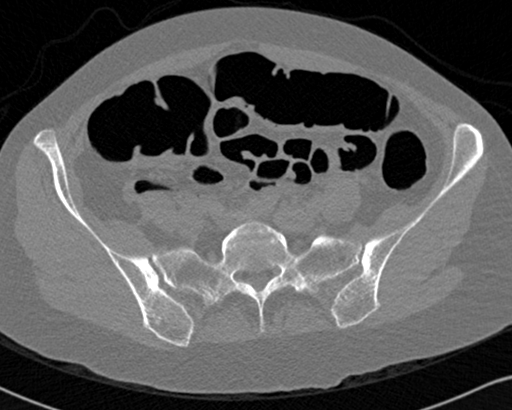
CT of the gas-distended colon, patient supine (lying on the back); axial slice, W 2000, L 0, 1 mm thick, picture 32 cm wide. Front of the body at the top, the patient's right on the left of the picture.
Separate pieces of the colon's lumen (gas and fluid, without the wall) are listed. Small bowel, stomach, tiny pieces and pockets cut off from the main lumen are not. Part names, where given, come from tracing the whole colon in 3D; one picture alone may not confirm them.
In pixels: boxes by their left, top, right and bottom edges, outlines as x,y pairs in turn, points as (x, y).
Level: about 5 cm below the iliac crests. 3 separate pieces of colon lumen.
1. Cecum near the ascending colon, on the patient's right: (l=88, t=76, r=209, b=160); 3.4 cm wide; no fluid.
2. Transverse colon, on the patient's left: outline (246,52,274,63,272,76,281,69,286,79,294,70,365,78,387,92,385,118,393,97,397,111,381,128,363,130,346,127,342,122,310,126,303,121,278,123,262,116,253,103,240,95,217,99,217,63); 3.2 cm wide; filled with gas.
3. Sigmoid-descending junction, on the patient's left: (l=383, t=131, r=425, b=188); 2.5 cm wide; gas only.